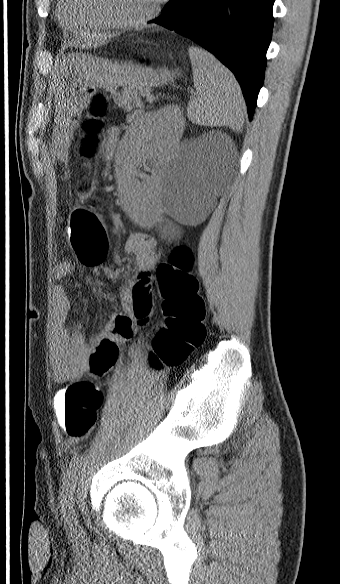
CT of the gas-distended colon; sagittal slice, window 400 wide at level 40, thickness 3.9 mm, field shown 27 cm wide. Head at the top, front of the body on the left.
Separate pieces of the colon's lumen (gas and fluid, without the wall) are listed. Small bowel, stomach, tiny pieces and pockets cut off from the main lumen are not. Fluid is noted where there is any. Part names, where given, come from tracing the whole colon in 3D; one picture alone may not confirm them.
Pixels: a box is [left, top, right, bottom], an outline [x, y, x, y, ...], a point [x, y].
Patient prone: fluid settles along the front wall.
The plane lies 7 cm left of the midline. 4 separate pieces of colon lumen.
Sigmoid colon at [55, 384, 100, 434]: 2.0 cm wide, about 20% fluid, tagged bright, near 490 HU, up to 11 mm deep, fluid at [55, 388, 68, 428]. Transverse colon at [71, 210, 106, 264]: 2.6 cm wide. Descending colon near the sigmoid colon at outline [162, 264, 170, 266, 174, 273, 182, 273, 196, 281, 194, 294, 201, 299, 204, 312, 197, 321, 205, 332, 203, 339, 196, 345, 179, 336, 191, 348, 181, 361, 174, 364, 166, 363, 155, 349, 158, 335, 170, 330, 166, 321, 178, 318, 165, 314, 163, 308, 167, 298, 158, 277, 158, 268]: 2.4 cm wide. Descending colon at [171, 249, 190, 268]: 1.3 cm wide.